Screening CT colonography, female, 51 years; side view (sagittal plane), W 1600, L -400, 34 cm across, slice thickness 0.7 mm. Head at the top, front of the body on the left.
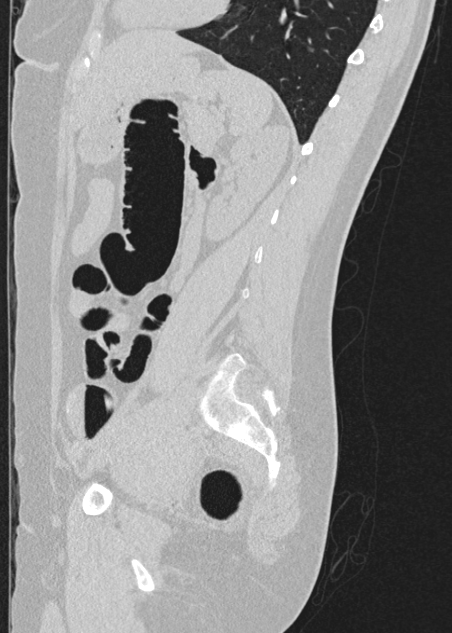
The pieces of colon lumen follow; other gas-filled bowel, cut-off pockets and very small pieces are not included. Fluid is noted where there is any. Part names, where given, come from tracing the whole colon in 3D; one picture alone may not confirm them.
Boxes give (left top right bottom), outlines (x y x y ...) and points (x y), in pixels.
Position: prone (lying on the front), as the fluid layers on the anterior side.
The plane lies 4 cm left of the midline. The open lumen of the colon shows in 3 places.
Sigmoid colon at (64 385 111 441): 3.0 cm wide, 50% of it is fluid, not tagged, about 50 HU, up to 20 mm deep, fluid at (64 385 90 441). Transverse colon near the splenic flexure at outline (148 99 167 100 176 107 176 115 168 112 167 117 177 122 177 127 171 129 183 145 180 222 176 246 165 271 137 292 128 294 113 283 100 251 103 240 112 233 121 236 126 251 136 249 127 237 131 230 123 227 123 209 132 207 124 203 126 175 133 169 125 163 125 153 130 148 125 147 124 137 131 122 146 123 130 115 136 105): 4.2 cm wide. Rectum near the sigmoid colon at (201 471 241 519): 2.9 cm wide.